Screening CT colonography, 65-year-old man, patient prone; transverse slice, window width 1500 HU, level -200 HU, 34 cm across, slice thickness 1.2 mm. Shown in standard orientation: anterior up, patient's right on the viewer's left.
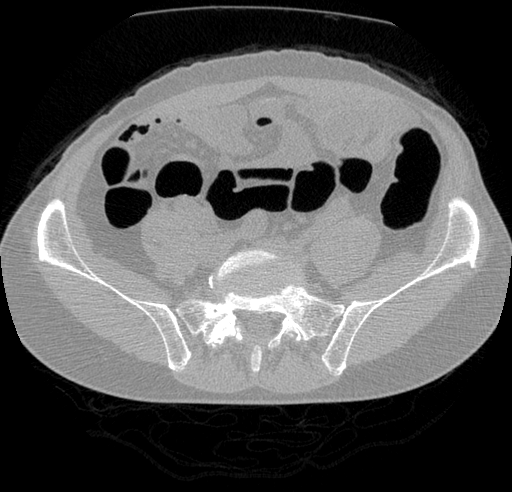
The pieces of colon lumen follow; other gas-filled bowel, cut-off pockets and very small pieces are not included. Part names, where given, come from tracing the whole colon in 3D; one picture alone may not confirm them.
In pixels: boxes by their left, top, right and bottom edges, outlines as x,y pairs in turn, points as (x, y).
The slice lies about 4 cm below the iliac crests. Colon lumen: one piece.
1. Junction of the sigmoid and descending colon, on the patient's left: outline (415,129,426,132,435,146,439,156,438,171,420,219,394,228,385,223,381,204,390,186,399,181,395,169,397,159,404,151,401,140); 2.8 cm wide; gas-filled, no fluid.